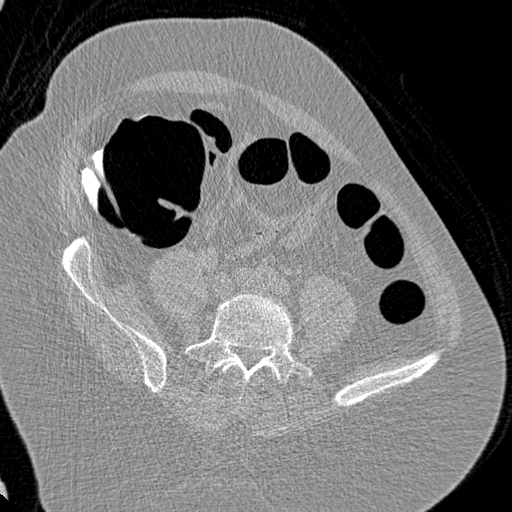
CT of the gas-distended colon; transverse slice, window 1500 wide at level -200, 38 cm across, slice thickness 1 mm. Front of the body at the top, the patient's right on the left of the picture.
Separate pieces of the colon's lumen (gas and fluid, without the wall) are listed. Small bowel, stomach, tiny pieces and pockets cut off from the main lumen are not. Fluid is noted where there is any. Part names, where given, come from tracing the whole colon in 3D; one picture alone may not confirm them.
Pixels: a box is [left, top, right, bottom], an outline [x, y, x, y, ...], a point [x, y].
The fluid lies against the right wall of the bowel, so the patient is in right lateral decubitus (on the right side).
Level: about 3 cm below the iliac crests. 6 separate pieces of colon lumen.
1. Cecum, on the patient's right: [82, 116, 204, 248]; 6.0 cm wide; 5% of it is fluid, tagged (1020 HU), up to 14 mm deep, fluid at [93, 150, 102, 171] and [82, 168, 100, 208].
2. Sigmoid colon, near the midline: [238, 138, 287, 184]; 3.3 cm wide.
3. Sigmoid colon, on the patient's left: [289, 132, 329, 183]; 2.6 cm wide.
4. Sigmoid colon, on the patient's left: [337, 183, 379, 228]; 2.8 cm wide.
5. Sigmoid colon, on the patient's left: [364, 215, 403, 268]; 2.8 cm wide.
6. Junction of the sigmoid and descending colon, on the patient's left: [379, 280, 424, 323]; 3.0 cm wide.
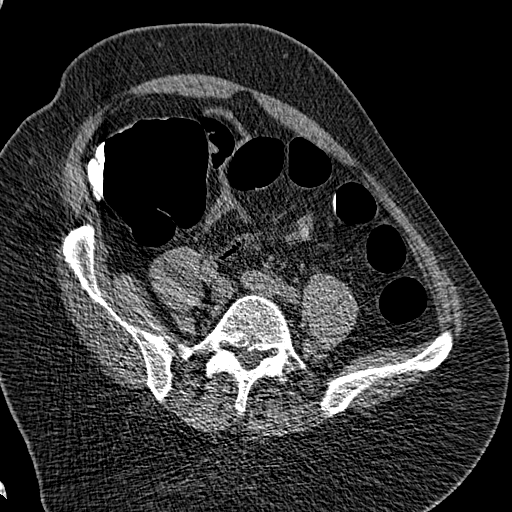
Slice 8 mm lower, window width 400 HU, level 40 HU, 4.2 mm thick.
6 separate pieces of colon lumen.
1. Cecum, on the patient's right: [88, 118, 207, 246]; 6.4 cm wide; fluid fills about 5%, tagged bright, near 1210 HU, fluid at [88, 143, 105, 194].
2. Sigmoid colon, near the midline: [230, 138, 282, 188]; 3.3 cm wide.
3. Sigmoid colon, on the patient's left: [290, 138, 330, 186]; 2.8 cm wide.
4. Sigmoid colon, on the patient's left: [337, 183, 374, 219]; 2.5 cm wide; gas, with bright residue at its wall.
5. Sigmoid colon, on the patient's left: [368, 226, 404, 271]; 2.7 cm wide.
6. Junction of the sigmoid and descending colon, on the patient's left: [380, 278, 425, 322]; 3.0 cm wide.
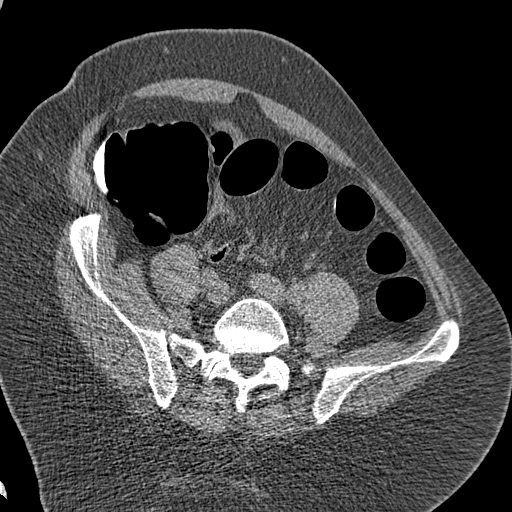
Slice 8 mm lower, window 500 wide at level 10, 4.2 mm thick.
The open lumen of the colon shows in 6 places.
1. Cecum, on the patient's right: [94, 124, 207, 244]; 6.3 cm wide; under 5% fluid, tagged (1170 HU), up to 9 mm deep, fluid at [94, 145, 105, 183].
2. Sigmoid colon, near the midline: [221, 140, 276, 194]; 3.3 cm wide.
3. Sigmoid colon, on the patient's left: [285, 142, 326, 188]; 2.8 cm wide.
4. Sigmoid colon, on the patient's left: [337, 186, 373, 229]; 2.6 cm wide.
5. Sigmoid colon, on the patient's left: [367, 234, 404, 273]; 2.6 cm wide.
6. Junction of the sigmoid and descending colon, on the patient's left: [377, 278, 424, 320]; 3.0 cm wide.